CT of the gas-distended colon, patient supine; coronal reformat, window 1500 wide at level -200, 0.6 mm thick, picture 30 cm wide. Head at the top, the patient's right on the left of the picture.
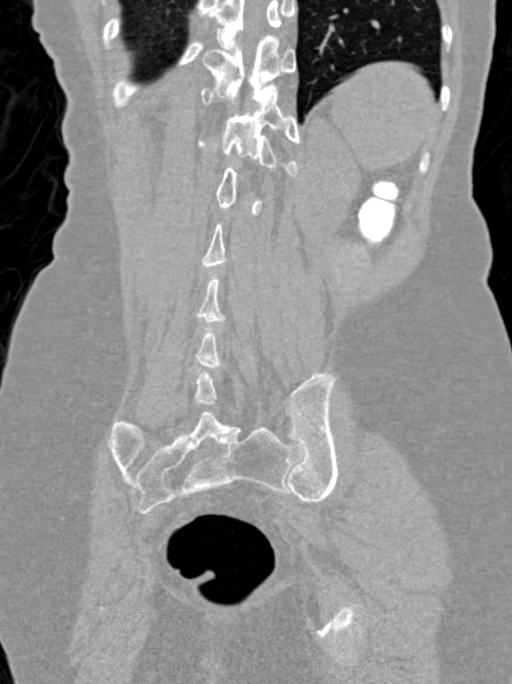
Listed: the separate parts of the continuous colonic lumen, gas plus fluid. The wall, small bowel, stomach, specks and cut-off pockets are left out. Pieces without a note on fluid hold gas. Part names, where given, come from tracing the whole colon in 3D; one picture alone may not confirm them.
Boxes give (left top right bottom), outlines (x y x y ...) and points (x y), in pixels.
The open lumen of the colon shows in 3 places.
| Part | Side | Place | Width | Content |
| --- | --- | --- | --- | --- |
| rectum near the sigmoid colon | - | (168 515 273 604) | 3.6 cm | gas |
| descending colon | on the patient's left | (359 198 393 242) | 1.9 cm | fluid-filled, almost no gas, contrast-tagged, about 1630 HU |
| descending colon | on the patient's left | (375 183 395 198) | 0.9 cm | filled with fluid, contrast-tagged, about 1620 HU |